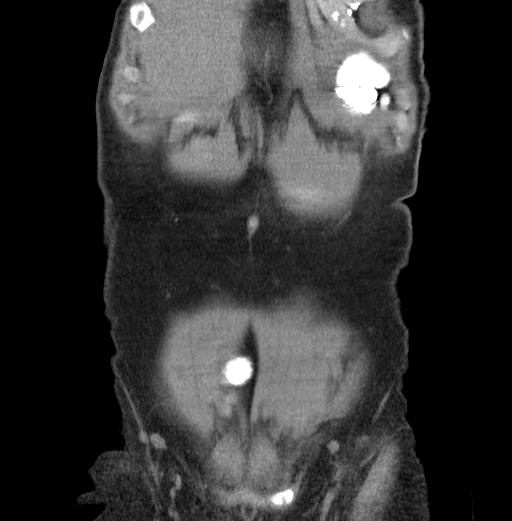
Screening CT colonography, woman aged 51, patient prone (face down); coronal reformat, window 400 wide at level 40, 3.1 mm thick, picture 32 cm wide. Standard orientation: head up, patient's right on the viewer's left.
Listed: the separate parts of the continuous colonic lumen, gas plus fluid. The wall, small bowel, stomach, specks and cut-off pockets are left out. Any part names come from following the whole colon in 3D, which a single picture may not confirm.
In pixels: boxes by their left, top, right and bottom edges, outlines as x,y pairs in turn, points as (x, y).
2 separate pieces of colon lumen.
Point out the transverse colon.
On the patient's left, (l=338, t=56, r=385, b=105), 2.3 cm wide, fluid-filled, almost no gas, tagged (1240 HU).
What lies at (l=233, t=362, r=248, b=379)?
Cecum, 0.8 cm wide, fluid-filled, almost no gas, tagged (510 HU).